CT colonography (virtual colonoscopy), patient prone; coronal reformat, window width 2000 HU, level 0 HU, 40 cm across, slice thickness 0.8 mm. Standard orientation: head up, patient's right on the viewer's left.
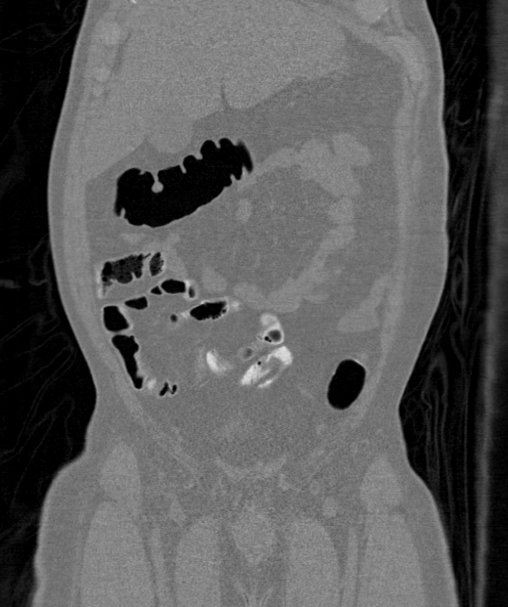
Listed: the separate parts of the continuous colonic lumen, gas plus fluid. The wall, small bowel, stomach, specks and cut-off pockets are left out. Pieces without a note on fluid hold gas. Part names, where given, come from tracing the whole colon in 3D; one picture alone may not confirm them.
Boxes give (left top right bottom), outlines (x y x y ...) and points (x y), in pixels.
2 separate pieces of colon lumen.
Transverse colon, on the patient's right, at outline (221 139 234 146 242 145 251 168 243 164 239 178 230 173 230 183 215 197 188 214 155 226 131 223 125 217 124 207 117 213 118 181 126 171 136 169 139 175 148 172 153 180 150 189 160 192 164 185 159 180 159 171 179 166 185 174 185 158 201 160 203 144 210 140 220 148): 3.1 cm wide. Sigmoid colon, on the patient's left, at (328 360 364 407): 2.3 cm wide, a trace of fluid.